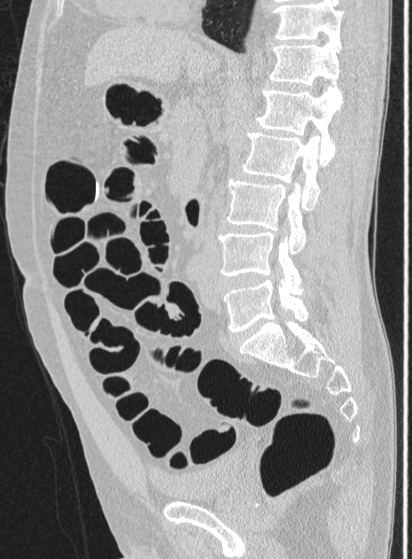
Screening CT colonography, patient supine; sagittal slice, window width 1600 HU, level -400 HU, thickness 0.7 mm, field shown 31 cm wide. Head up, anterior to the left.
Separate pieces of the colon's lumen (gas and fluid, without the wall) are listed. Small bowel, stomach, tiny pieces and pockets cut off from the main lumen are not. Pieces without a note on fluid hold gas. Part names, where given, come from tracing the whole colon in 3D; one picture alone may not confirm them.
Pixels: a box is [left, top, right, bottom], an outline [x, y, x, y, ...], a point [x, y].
The plane lies 1 cm right of the midline. Colon lumen: 4 pieces.
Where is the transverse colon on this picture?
[46, 162, 98, 212], 3.4 cm wide, a little fluid, tagged (770 HU), up to 4 mm deep, fluid at [93, 185, 98, 200].
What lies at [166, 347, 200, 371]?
Sigmoid colon, 1.4 cm wide.
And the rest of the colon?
Sigmoid colon near the rectum, outline [213, 360, 229, 364, 240, 380, 244, 378, 250, 382, 250, 393, 254, 394, 257, 387, 256, 394, 268, 389, 277, 391, 280, 398, 275, 415, 257, 426, 244, 413, 240, 418, 220, 413, 218, 407, 212, 405, 212, 399, 203, 395, 198, 388, 203, 368], 2.8 cm wide.
Rectum, [261, 414, 333, 496], 4.4 cm wide.